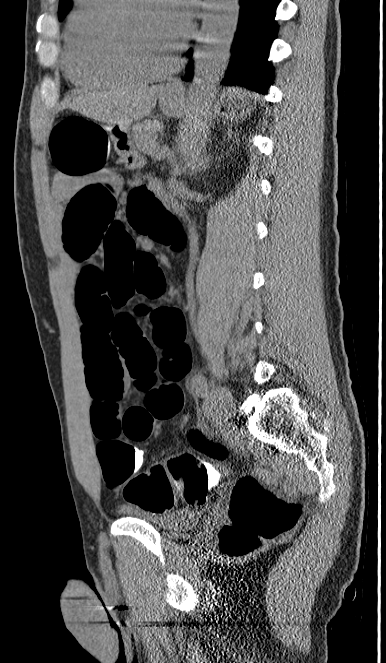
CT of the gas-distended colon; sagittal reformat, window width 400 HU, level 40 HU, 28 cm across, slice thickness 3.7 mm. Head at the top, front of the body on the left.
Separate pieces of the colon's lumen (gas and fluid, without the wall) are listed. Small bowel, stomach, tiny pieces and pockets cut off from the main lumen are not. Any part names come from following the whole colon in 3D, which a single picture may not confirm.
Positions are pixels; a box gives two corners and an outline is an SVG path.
Patient supine: fluid settles along the back wall.
The plane lies 3 cm left of the midline. The open lumen of the colon shows in 7 places.
1. Transverse colon: x1=50 y1=118 x2=105 y2=174; 3.5 cm wide; gas only.
2. Sigmoid colon: x1=97 y1=441 x2=142 y2=482; 2.5 cm wide; fluid fills about 10%, contrast-tagged, about 900 HU, up to 8 mm deep, fluid at x1=132 y1=449 x2=142 y2=472.
3. Sigmoid colon: outline M157 466L161 467L172 496L171 506H166L161 511L145 508L124 496V490L130 482L142 474L149 480L152 476V471Z; 2.3 cm wide; gas-filled, no fluid.
4. Sigmoid colon: outline M183 457H190L193 459L195 468L200 472L205 469L207 465L218 474L216 483L205 489V498L201 503L200 495L187 500L185 476L181 467H178L176 477L170 469L169 461H179Z; 1.7 cm wide; fluid fills about 20%, tagged bright, near 840 HU, up to 11 mm deep, fluid at x1=204 y1=466 x2=218 y2=488.
5. Sigmoid colon near the rectum: x1=192 y1=435 x2=222 y2=456; 0.6 cm wide; no fluid.
6. Rectum: x1=220 y1=526 x2=259 y2=554; 1.8 cm wide; no fluid.
7. Rectum: outline M246 478H251L265 494L281 504L297 508V515L290 527L266 536L248 529L230 516L234 490L239 482Z; 2.9 cm wide; no fluid.